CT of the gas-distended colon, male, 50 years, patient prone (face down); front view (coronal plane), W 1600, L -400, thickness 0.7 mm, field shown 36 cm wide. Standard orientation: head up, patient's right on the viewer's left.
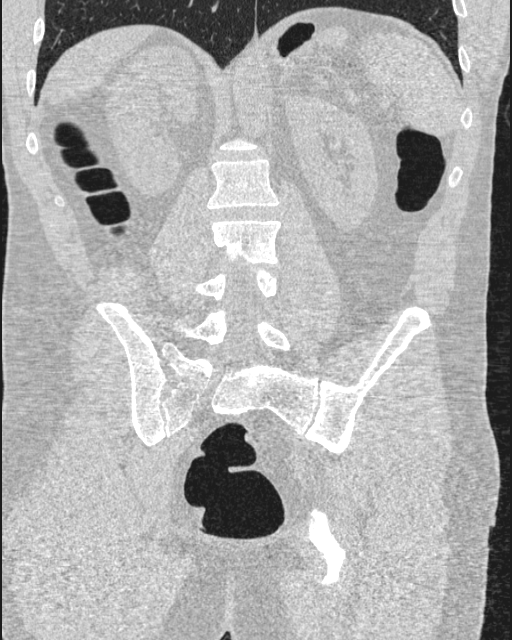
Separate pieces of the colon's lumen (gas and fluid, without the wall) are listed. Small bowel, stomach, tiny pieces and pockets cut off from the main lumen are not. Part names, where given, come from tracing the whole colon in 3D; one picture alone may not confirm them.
Boxes give (left top right bottom), outlines (x y x y ...) and points (x y), in pixels.
5 separate pieces of colon lumen.
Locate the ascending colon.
On the patient's right, outline (61 124 71 125 72 128 80 133 82 139 85 141 84 147 94 157 96 161 95 163 75 167 71 166 64 159 62 152 68 147 59 144 56 139 56 129), 1.6 cm wide, gas-filled, no fluid; on the patient's right, (76 169 115 191), 1.5 cm wide, gas-filled, no fluid; on the patient's right, (86 192 129 224), 2.1 cm wide, gas-filled, no fluid.
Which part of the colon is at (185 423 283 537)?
Rectum near the sigmoid colon, 4.6 cm wide, no fluid.
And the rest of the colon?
Descending colon, on the patient's left, (396 130 444 210), 3.0 cm wide, no fluid.